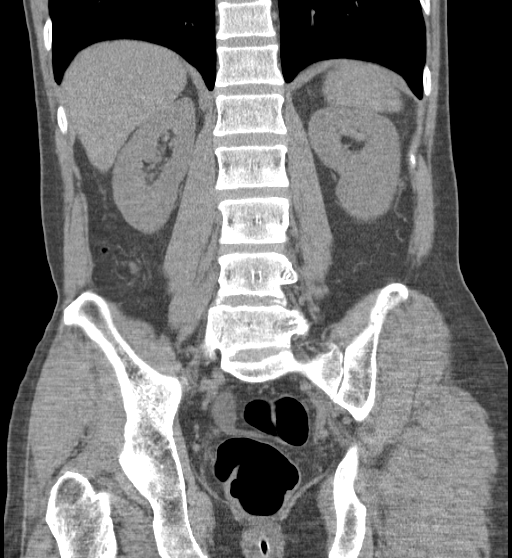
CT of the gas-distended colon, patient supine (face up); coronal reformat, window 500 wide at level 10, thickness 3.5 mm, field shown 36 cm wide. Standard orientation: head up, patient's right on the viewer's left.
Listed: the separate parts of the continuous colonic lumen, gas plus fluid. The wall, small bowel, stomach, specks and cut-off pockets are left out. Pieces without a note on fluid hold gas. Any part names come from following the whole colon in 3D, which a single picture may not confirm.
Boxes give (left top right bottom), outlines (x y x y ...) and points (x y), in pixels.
3 separate pieces of colon lumen.
| Part | Side | Place | Width |
| --- | --- | --- | --- |
| rectum | near the midline | outline (233 440 267 445 295 469 296 481 291 488 284 489 279 505 270 513 254 513 232 494 232 484 238 480 243 466 241 461 237 461 224 478 217 475 220 446) | 3.4 cm |
| upper rectum or lowest sigmoid colon | near the midline | (246 402 271 431) | 1.5 cm |
| upper rectum or lowest sigmoid colon | - | (278 399 306 443) | 2.0 cm |